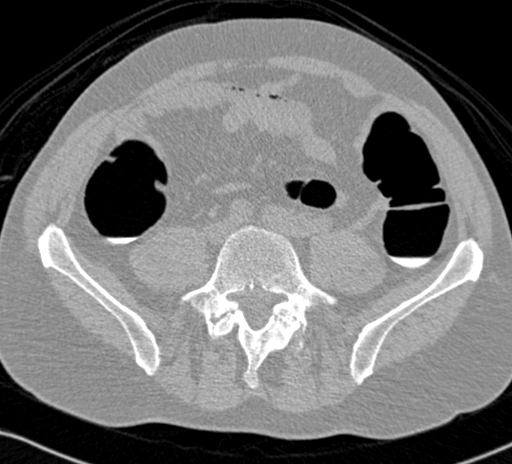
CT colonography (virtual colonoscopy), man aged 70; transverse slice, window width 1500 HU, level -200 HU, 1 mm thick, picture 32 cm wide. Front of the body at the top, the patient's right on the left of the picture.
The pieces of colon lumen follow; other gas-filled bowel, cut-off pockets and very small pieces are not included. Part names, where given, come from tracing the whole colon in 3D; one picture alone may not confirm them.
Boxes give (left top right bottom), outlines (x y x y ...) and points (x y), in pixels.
The fluid lies against the posterior wall of the bowel, so the patient is supine (lying on the back).
Level: about 2 cm below the top of the iliac crests. The open lumen of the colon shows in 3 places.
Colonic loop, on the patient's right, at (85 141 166 243): 4.4 cm wide, under 5% fluid, contrast-tagged, about 690 HU, up to 5 mm deep, fluid at (105 236 136 243). Colonic loop, on the patient's left, at outline (391 112 402 117 408 131 425 145 438 176 431 188 441 189 443 200 391 206 393 198 385 196 378 187 382 180 372 180 364 172 363 149 373 124 378 117): 3.5 cm wide, gas-filled, no fluid. Colonic loop, on the patient's left, at (384 205 448 266): 3.4 cm wide, fluid fills about 10%, tagged bright, near 670 HU, up to 7 mm deep, fluid at (391 255 430 266).